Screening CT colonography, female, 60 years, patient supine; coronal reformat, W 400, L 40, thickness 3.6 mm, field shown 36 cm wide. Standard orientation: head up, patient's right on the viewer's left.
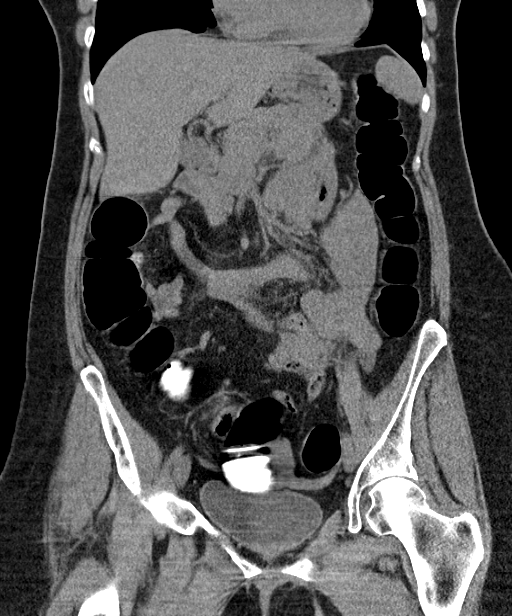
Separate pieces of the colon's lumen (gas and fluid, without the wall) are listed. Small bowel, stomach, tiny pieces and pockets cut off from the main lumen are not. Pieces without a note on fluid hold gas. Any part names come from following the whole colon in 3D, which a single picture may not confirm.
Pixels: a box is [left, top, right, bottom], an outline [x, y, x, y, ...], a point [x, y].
The open lumen of the colon shows in 12 places.
1. Loop of colon, on the patient's right: [84, 260, 144, 328]; 3.7 cm wide.
2. Loop of colon, on the patient's right: [87, 243, 127, 256]; 1.0 cm wide.
3. Loop of colon, on the patient's right: [92, 199, 145, 243]; 3.1 cm wide.
4. Loop of colon, on the patient's right: outline [143, 310, 146, 310, 149, 315, 149, 321, 145, 329, 135, 338, 130, 340, 122, 339, 119, 335, 119, 328, 121, 325]; 1.3 cm wide.
5. Loop of colon, on the patient's right: [135, 330, 171, 367]; 2.0 cm wide.
6. Loop of colon, on the patient's right: [162, 361, 191, 399]; 1.9 cm wide; fluid-filled, almost no gas, tagged bright, near 700 HU.
7. Loop of colon, near the midline: outline [263, 403, 275, 405, 278, 411, 274, 422, 276, 429, 273, 431, 268, 430, 264, 433, 262, 430, 259, 430, 257, 435, 255, 433, 248, 434, 245, 438, 241, 438, 240, 435, 243, 437, 246, 436, 247, 435, 244, 433, 239, 433, 237, 437, 232, 436, 235, 434, 237, 423, 243, 414, 256, 405]; 1.8 cm wide.
8. Loop of colon, on the patient's left: [305, 426, 339, 467]; 2.2 cm wide.
9. Loop of colon, on the patient's left: outline [366, 78, 395, 101, 395, 114, 384, 119, 399, 125, 400, 132, 395, 136, 401, 137, 405, 144, 403, 159, 393, 166, 400, 168, 399, 176, 410, 189, 413, 205, 409, 213, 380, 215, 376, 204, 387, 195, 382, 192, 372, 198, 361, 184, 358, 159, 364, 152, 358, 148, 358, 135, 363, 127, 371, 125, 370, 120, 359, 113, 360, 83]; 2.6 cm wide.
10. Loop of colon, on the patient's left: [378, 286, 417, 333]; 2.7 cm wide.
11. Loop of colon, on the patient's left: [385, 249, 415, 282]; 2.2 cm wide.
12. Loop of colon, on the patient's left: [386, 218, 416, 241]; 1.6 cm wide.